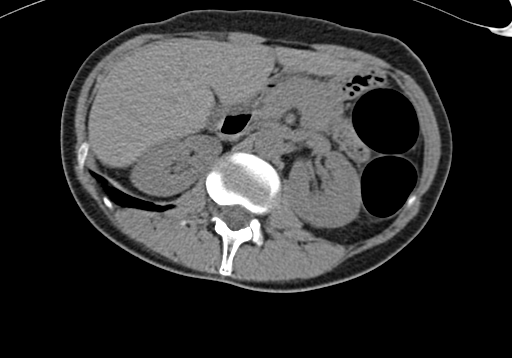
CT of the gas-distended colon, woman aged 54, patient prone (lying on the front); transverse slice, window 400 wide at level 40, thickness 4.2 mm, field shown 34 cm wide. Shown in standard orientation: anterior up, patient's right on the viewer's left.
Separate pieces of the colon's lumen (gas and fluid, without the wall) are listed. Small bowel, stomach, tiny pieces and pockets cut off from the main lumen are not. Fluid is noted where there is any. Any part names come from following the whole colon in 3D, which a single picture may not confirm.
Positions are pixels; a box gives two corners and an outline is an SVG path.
The slice lies about 9 cm above the iliac crests. 2 separate pieces of colon lumen.
| Part | Side | Place | Width |
| --- | --- | --- | --- |
| transverse colon near the splenic flexure | on the patient's left | x1=354 y1=90 x2=416 y2=151 | 3.8 cm |
| descending colon | on the patient's left | x1=362 y1=158 x2=414 y2=215 | 3.1 cm |
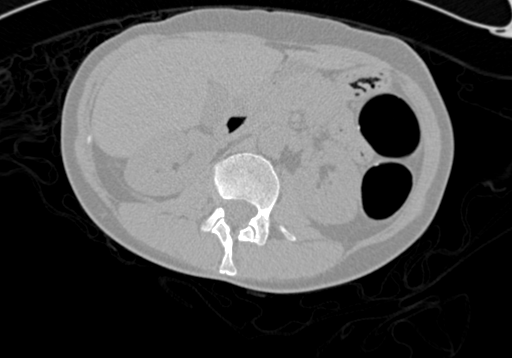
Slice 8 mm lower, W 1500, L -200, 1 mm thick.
2 separate pieces of colon lumen.
| Part | Side | Place | Width |
| --- | --- | --- | --- |
| transverse colon | on the patient's left | x1=359 y1=94 x2=419 y2=156 | 3.5 cm |
| descending colon | on the patient's left | x1=362 y1=163 x2=411 y2=218 | 3.0 cm |
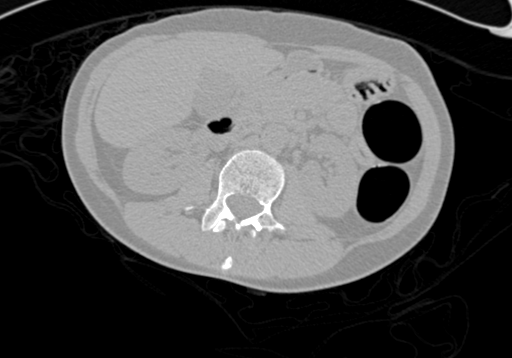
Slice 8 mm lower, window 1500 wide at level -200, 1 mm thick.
2 separate pieces of colon lumen.
| Part | Side | Place | Width |
| --- | --- | --- | --- |
| descending colon | on the patient's left | x1=357 y1=166 x2=408 y2=221 | 3.0 cm |
| transverse colon | on the patient's left | x1=363 y1=101 x2=421 y2=162 | 3.6 cm |